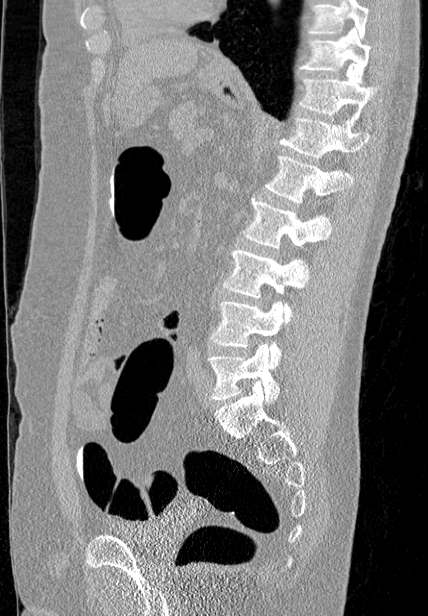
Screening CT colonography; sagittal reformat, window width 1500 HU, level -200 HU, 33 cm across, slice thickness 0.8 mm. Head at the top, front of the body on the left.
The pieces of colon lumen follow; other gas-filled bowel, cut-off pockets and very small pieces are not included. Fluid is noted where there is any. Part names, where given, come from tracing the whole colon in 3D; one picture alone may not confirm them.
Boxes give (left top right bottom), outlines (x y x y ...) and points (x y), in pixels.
Position: prone (face down), as the fluid layers on the front side.
The plane lies 2 cm left of the midline. 7 separate pieces of colon lumen.
| Part | Place | Width | Content |
| --- | --- | --- | --- |
| colon | outline (88 443 95 443 104 450 110 469 115 476 111 496 103 510 90 496 77 468 78 450) | 2.5 cm | about 10% fluid, tagged bright, near 930 HU, up to 6 mm deep, fluid at (77 447 84 475) |
| colon | (109 147 170 240) | 4.3 cm | about 5% fluid, tagged (790 HU), up to 5 mm deep, fluid at (109 178 115 215) |
| colon | outline (121 479 126 479 138 490 139 497 144 504 144 510 147 513 146 519 142 520 139 517 135 519 127 519 120 515 119 512 118 514 109 512 113 496) | 2.1 cm | gas |
| colon | outline (154 339 163 339 170 345 172 368 165 387 155 393 154 409 141 433 134 440 121 441 112 429 112 398 130 354 142 343) | 3.5 cm | gas |
| colon | outline (156 471 163 471 168 473 173 479 174 478 177 489 173 495 174 496 169 499 169 502 165 504 165 507 162 509 162 511 160 510 157 515 152 509 152 502 149 495) | 1.9 cm | gas |
| rectum | (175 526 254 565) | 2.7 cm | gas, with bright residue at its wall |
| colon | outline (209 450 239 463 259 482 276 510 278 521 274 530 255 530 243 524 233 510 215 508 207 496 189 490 184 466 186 455) | 3.7 cm | gas, with bright residue at its wall |